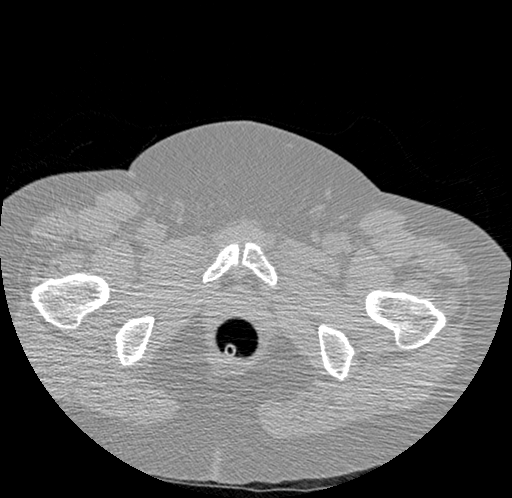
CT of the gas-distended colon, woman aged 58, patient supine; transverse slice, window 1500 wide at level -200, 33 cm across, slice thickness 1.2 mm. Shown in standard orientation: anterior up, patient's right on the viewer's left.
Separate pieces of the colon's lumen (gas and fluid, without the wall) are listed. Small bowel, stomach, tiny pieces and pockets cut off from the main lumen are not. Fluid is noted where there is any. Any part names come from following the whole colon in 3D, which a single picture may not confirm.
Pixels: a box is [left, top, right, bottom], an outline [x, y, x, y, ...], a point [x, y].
Level: about 14 cm below the top of the iliac crests. Colon lumen: one piece.
1. Rectum: [217, 320, 257, 355]; 1.6 cm wide.
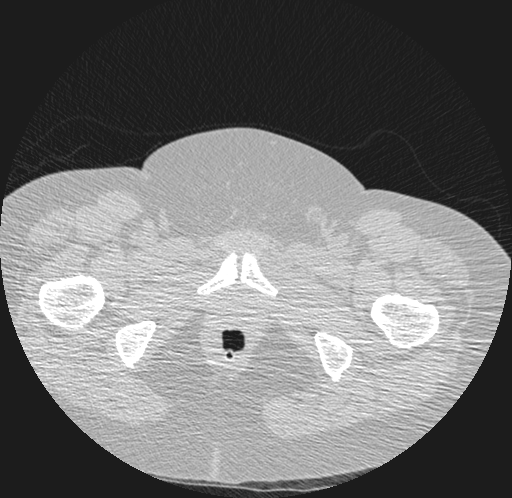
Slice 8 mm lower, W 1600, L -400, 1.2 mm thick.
Colon lumen: one piece.
1. Rectum: [223, 331, 243, 350]; 1.1 cm wide.